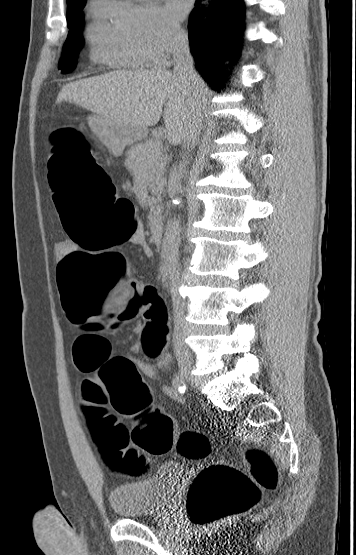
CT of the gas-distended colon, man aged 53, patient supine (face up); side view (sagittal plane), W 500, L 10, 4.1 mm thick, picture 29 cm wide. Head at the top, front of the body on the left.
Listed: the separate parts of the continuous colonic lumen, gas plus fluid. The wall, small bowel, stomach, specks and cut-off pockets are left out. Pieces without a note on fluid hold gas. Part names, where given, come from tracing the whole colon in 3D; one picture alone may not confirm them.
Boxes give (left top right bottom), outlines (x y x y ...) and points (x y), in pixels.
The plane lies 2 cm right of the midline. Colon lumen: 9 pieces.
1. Loop of colon: outline (60 130 77 133 85 142 93 163 114 188 112 204 115 206 120 199 131 204 133 230 122 241 89 249 65 229 53 198 58 190 53 189 48 177 49 161 61 149 53 149 59 143 52 136); 4.6 cm wide.
2. Loop of colon: outline (78 252 89 256 118 254 123 261 118 263 115 281 94 313 76 323 69 315 80 315 62 304 57 267 64 258); 4.2 cm wide.
3. Loop of colon: (83 380 104 402); 1.3 cm wide.
4. Loop of colon: outline (88 408 100 409 101 414 97 417 98 420 108 416 112 417 114 420 110 425 111 428 118 425 124 428 127 434 127 443 124 447 118 448 115 453 120 453 118 460 121 461 129 451 134 452 136 461 140 458 143 460 139 471 130 472 126 469 121 469 108 459 91 426 90 416 87 414); 1.9 cm wide.
5. Loop of colon: (100 358 149 413); 2.9 cm wide.
6. Loop of colon: (132 417 171 453); 2.3 cm wide.
7. Loop of colon: (179 433 209 456); 1.8 cm wide.
8. Rectum: (188 466 258 522); 4.0 cm wide.
9. Loop of colon: outline (254 453 264 456 267 459 267 462 272 466 275 473 279 474 279 477 276 478 273 487 263 485 258 481 254 475 253 465 249 457 250 454 253 455); 1.6 cm wide; almost all gas.